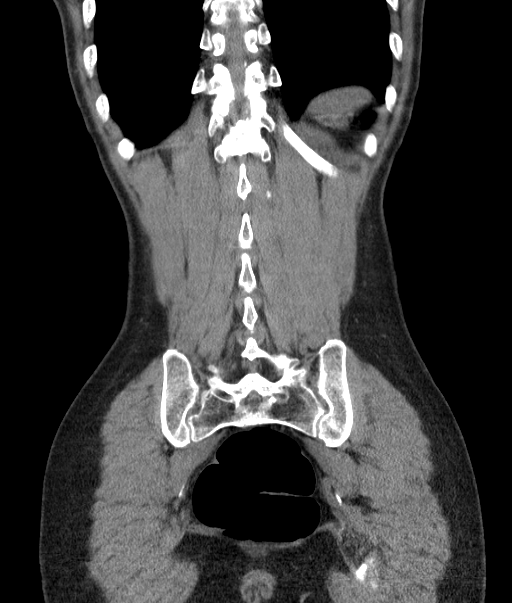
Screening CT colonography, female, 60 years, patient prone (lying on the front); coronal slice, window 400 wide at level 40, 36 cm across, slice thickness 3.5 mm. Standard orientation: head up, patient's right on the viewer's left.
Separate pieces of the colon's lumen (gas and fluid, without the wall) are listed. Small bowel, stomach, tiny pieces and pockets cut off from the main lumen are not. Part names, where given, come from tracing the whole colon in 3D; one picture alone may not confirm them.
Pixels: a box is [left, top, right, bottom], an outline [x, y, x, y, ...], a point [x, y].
Colon lumen: one piece.
1. Colon, across the midline: [194, 430, 318, 539]; 4.3 cm wide; no fluid.